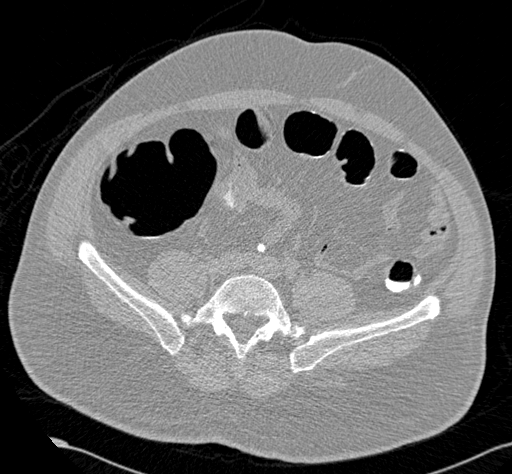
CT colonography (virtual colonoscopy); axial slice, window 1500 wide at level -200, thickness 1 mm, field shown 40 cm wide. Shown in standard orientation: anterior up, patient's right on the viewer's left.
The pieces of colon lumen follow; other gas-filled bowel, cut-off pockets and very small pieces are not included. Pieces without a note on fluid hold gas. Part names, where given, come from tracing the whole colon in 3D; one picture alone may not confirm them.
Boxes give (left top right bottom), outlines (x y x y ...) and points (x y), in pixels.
The fluid lies against the posterior wall of the bowel, so the patient is supine.
Level: about 2 cm below the top of the iliac crests. Colon lumen: 6 pieces.
Ascending colon, on the patient's right, at outline (182 129 194 130 206 143 215 161 213 179 192 216 156 238 144 239 130 228 137 220 134 217 118 218 103 201 104 173 108 168 110 181 117 172 117 157 122 152 126 150 125 156 130 157 139 144 152 141 162 143 171 165 174 156 170 139): 5.2 cm wide. Sigmoid colon, near the midline, at (236 110 263 147): 1.7 cm wide. Sigmoid colon, on the patient's left, at (284 111 336 155): 3.1 cm wide, gas-filled; some tagged residue lies along the wall. Sigmoid colon, on the patient's left, at (336 130 373 183): 2.2 cm wide, gas, with bright residue at its wall. Junction of the sigmoid and descending colon, on the patient's left, at outline (398 261 408 263 411 266 410 280 414 281 416 278 418 278 418 282 416 284 411 283 406 288 399 291 395 291 389 288 388 280 390 279 391 269): 1.7 cm wide, fluid fills about 45%, tagged bright, near 970 HU, up to 11 mm deep, fluid at (388 278 418 291). Sigmoid colon, on the patient's left, at (391 152 416 177): 1.6 cm wide.